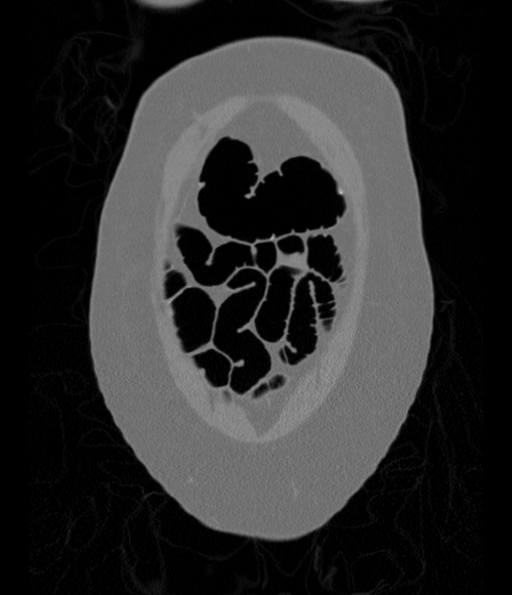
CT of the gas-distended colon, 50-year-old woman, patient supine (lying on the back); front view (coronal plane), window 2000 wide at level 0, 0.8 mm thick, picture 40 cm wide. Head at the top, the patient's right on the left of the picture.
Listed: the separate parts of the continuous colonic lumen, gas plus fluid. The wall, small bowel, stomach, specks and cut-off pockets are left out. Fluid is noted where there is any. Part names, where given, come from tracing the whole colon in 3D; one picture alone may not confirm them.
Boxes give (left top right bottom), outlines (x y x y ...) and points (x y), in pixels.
Colon lumen: 3 pieces.
Cecum, on the patient's right, at (166 271 184 297): 1.2 cm wide. Cecum, on the patient's right, at (173 288 215 351): 3.1 cm wide. Transverse colon, across the midline, at outline (225 137 246 144 251 155 246 162 256 167 256 179 244 198 255 197 260 182 264 183 269 174 277 172 282 176 283 163 304 157 317 162 331 176 335 192 342 199 341 214 326 227 321 224 303 231 291 228 284 234 276 236 272 232 269 237 253 242 221 234 201 213 198 197 206 184 200 180 206 160): 4.8 cm wide.